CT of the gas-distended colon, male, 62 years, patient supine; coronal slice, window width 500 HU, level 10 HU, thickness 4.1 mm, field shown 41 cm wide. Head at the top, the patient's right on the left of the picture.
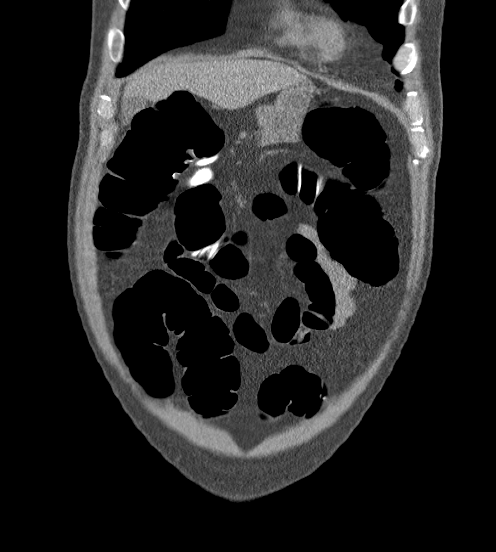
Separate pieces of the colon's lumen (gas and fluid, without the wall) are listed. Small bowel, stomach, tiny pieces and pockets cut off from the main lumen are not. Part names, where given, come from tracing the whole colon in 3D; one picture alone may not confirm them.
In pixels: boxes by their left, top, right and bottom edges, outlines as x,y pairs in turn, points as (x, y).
Colon lumen: 12 pieces.
Ascending colon, on the patient's right, at (l=95, t=209, r=133, b=248): 1.9 cm wide, gas-filled, no fluid. Hepatic flexure running into the ascending colon, on the patient's right, at outline (181,91,193,98,193,104,220,131,222,145,200,156,194,146,185,147,183,155,189,158,180,162,185,166,172,171,173,185,148,211,140,214,106,206,100,198,106,176,133,184,108,166,133,130,133,120,146,109,149,113,161,112,158,103,168,103,175,92): 4.7 cm wide, gas-filled, no fluid. Sigmoid colon, on the patient's right, at outline (154,271,185,282,203,300,209,318,217,317,226,328,232,346,230,352,217,358,233,357,238,367,237,387,228,389,235,400,228,408,221,406,218,412,208,414,191,403,189,399,194,394,187,393,183,386,189,366,178,356,182,350,178,348,180,339,188,329,183,327,176,332,175,327,171,328,165,310,159,316,166,342,150,343,167,356,171,389,155,394,133,375,116,336,115,306,123,293,132,291,137,282): 3.7 cm wide, filled with gas. Transverse colon, near the midline, at (l=176, t=185, r=223, b=249): 3.7 cm wide, gas-filled, no fluid. Transverse colon near the hepatic flexure, on the patient's right, at (l=193, t=169, r=208, b=183): 0.8 cm wide, filled with fluid, tagged (1130 HU). Transverse colon, near the midline, at outline (217,243,222,244,225,247,231,247,240,254,246,264,246,269,242,275,234,277,222,275,212,264,213,257,198,257,193,253,196,250,213,246): 2.2 cm wide, 25% of it is fluid, contrast-tagged, about 480 HU, fluid at (l=193, t=244, r=224, b=258). Transverse colon running into the hepatic flexure, on the patient's right, at (l=196, t=157, r=215, b=166): 0.6 cm wide, filled with fluid, contrast-tagged, about 870 HU. Sigmoid colon, on the patient's left, at (l=259, t=367, r=320, b=415): 2.5 cm wide, no fluid. Transverse colon, on the patient's left, at (l=281, t=165, r=295, b=191): 1.1 cm wide, gas only. Transverse colon, on the patient's left, at (l=301, t=173, r=315, b=200): 1.1 cm wide, gas-filled; some tagged residue lies along the wall. Transverse colon near the left colic (splenic) flexure, on the patient's left, at (l=304, t=108, r=386, b=187): 4.1 cm wide, filled with gas. Transverse colon, on the patient's left, at (l=316, t=185, r=397, b=284): 4.8 cm wide, gas only.